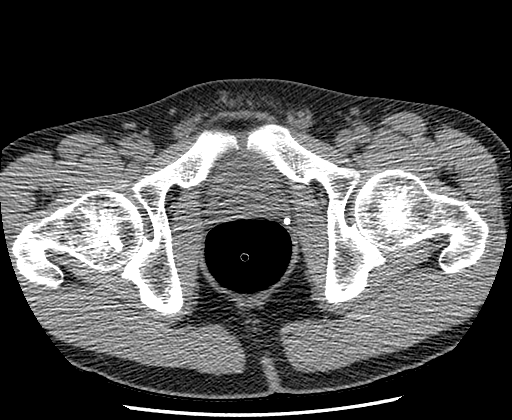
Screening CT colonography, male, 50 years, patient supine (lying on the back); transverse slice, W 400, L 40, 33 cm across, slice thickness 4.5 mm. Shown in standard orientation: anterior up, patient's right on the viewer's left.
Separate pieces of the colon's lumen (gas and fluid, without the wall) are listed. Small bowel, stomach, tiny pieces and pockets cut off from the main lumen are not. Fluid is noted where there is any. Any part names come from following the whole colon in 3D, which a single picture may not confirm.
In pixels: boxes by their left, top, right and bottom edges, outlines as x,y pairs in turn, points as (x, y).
Height: about 17 cm below the top of the iliac crests. One piece of colon lumen.
1. Rectum, near the midline: (l=206, t=221, r=290, b=289); 4.3 cm wide.